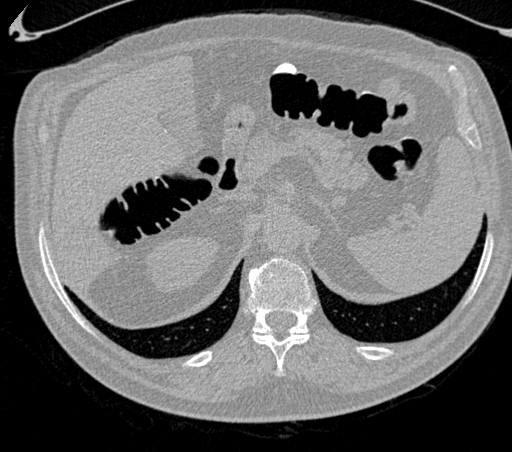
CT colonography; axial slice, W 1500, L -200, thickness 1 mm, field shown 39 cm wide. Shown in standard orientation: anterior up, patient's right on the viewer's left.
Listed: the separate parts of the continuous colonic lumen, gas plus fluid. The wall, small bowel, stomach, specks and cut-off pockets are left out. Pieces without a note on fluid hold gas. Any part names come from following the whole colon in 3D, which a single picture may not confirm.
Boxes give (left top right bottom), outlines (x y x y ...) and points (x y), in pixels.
The fluid lies against the anterior wall of the bowel, so the patient is prone.
Height: about 13 cm above the top of the iliac crests. The open lumen of the colon shows in 5 places.
Colon, on the patient's right, at outline (163 176 168 179 206 180 211 188 207 196 197 198 194 204 180 197 179 200 189 208 181 210 173 206 171 209 179 215 173 220 166 216 164 219 169 225 163 228 155 221 159 231 149 234 137 225 140 236 134 237 131 243 122 243 115 235 116 228 109 226 106 229 101 222 107 207 115 199 127 212 129 205 123 193 131 187 136 195 139 183 148 191 146 182 151 180 156 187 158 179 168 189): 2.5 cm wide. Colon, on the patient's right, at (199 158 218 174): 1.1 cm wide. Colon, on the patient's left, at outline (284 63 291 64 304 75 305 82 315 82 319 100 331 85 342 91 353 91 357 100 363 92 383 99 387 116 380 124 380 131 359 136 353 132 352 120 345 129 337 127 332 119 329 124 322 125 317 121 322 114 318 107 309 117 301 110 297 118 290 117 287 109 283 110 283 115 278 114 272 106 270 81 275 69): 2.7 cm wide, about 5% fluid, tagged bright, near 880 HU, up to 10 mm deep, fluid at (274 63 298 75). Colon, on the patient's left, at outline (405 140 413 140 419 145 420 151 418 156 411 167 408 164 410 163 409 160 407 162 404 158 395 160 391 164 395 169 393 174 395 177 393 179 384 178 370 162 368 158 370 150 376 146 389 146 403 155 404 148 402 143): 1.7 cm wide. Colon, on the patient's left, at (393 105 406 117): 0.7 cm wide.